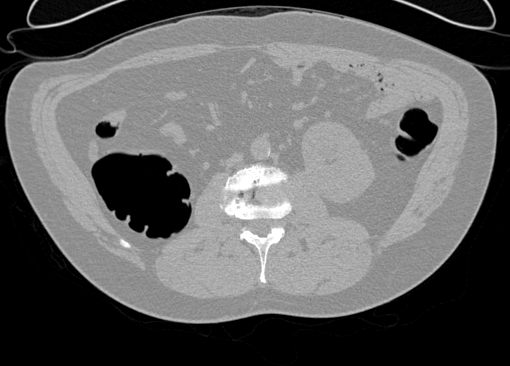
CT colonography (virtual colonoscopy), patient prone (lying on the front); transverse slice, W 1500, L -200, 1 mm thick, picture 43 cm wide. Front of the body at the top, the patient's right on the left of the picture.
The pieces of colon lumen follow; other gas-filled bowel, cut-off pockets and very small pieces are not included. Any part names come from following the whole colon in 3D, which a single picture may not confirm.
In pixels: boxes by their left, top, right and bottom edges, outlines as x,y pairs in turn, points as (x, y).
Level: about 5 cm above the iliac crests. The open lumen of the colon shows in 2 places.
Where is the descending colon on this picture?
On the patient's left, outline (413,109,423,111,427,119,436,126,436,132,430,142,416,153,408,155,397,147,396,139,399,136,408,140,414,138,400,126,405,113), 2.1 cm wide, gas-filled, no fluid.
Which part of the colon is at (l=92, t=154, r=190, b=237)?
Cecum near the ascending colon, 5.1 cm wide, filled with gas.